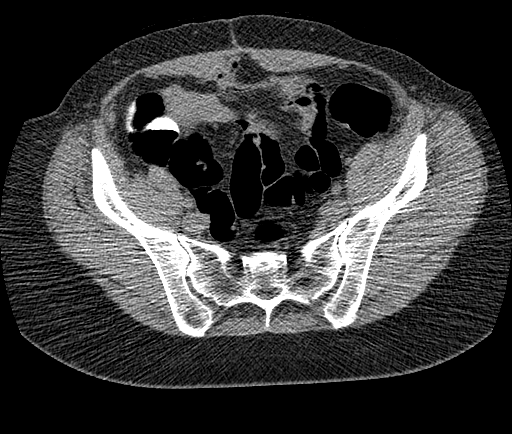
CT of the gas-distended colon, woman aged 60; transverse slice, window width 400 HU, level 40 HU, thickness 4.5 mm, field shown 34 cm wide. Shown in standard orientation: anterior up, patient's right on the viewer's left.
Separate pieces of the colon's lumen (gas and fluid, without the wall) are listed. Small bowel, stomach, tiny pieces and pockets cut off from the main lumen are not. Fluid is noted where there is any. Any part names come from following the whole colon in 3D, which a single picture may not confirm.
Boxes give (left top right bottom), outlines (x y x y ...) and points (x y), in pixels.
Patient prone: fluid settles along the anterior wall.
Height: about 6 cm below the top of the iliac crests. Colon lumen: 2 pieces.
Cecum, on the patient's right, at outline (157 120 168 120 177 128 175 136 170 139 164 148 163 162 156 162 146 158 140 144 143 142 140 141 142 138 147 133 151 132 148 127): 1.6 cm wide, 25% of it is fluid, tagged bright, near 1050 HU, up to 9 mm deep, fluid at (148 120 177 132). Sigmoid colon, on the patient's left, at (331 85 388 135): 2.7 cm wide.